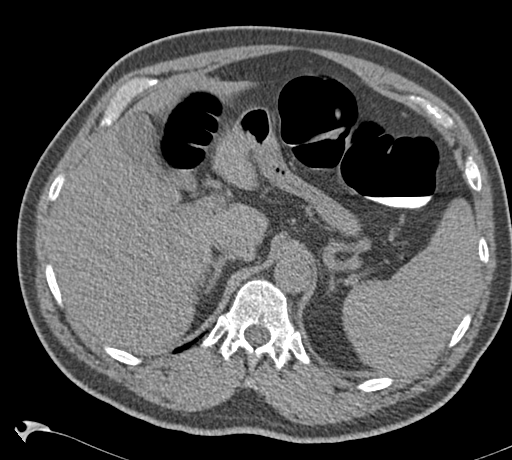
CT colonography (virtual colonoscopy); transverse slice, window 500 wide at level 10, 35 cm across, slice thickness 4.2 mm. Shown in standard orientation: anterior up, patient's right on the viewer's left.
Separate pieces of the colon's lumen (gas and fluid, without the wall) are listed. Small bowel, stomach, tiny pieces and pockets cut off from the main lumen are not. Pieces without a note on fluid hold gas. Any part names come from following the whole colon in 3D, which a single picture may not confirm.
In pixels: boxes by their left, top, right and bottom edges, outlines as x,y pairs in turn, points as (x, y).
Position: supine (face up), as the fluid layers on the posterior side.
Height: about 16 cm above the top of the iliac crests. 6 separate pieces of colon lumen.
1. Hepatic flexure, on the patient's right: outline (167,139,171,139,191,148,201,150,202,154,200,159,191,166,183,166,171,161,167,156,164,147); 1.4 cm wide.
2. Hepatic flexure, on the patient's right: (l=168, t=105, r=214, b=143); 1.9 cm wide.
3. Hepatic flexure, on the patient's right: (l=189, t=96, r=217, b=112); 0.9 cm wide.
4. Transverse colon near the splenic flexure, on the patient's left: (l=280, t=77, r=355, b=142); 3.6 cm wide.
5. Splenic flexure running into the transverse colon, on the patient's left: outline (345,132,347,133,342,139,343,149,338,161,333,165,309,165,301,160,295,152,295,149,309,144,327,140,335,142); 1.7 cm wide.
6. Descending colon running into the splenic flexure, on the patient's left: (l=342, t=127, r=436, b=208); 3.9 cm wide; 10% of it is fluid, tagged bright, near 580 HU, up to 10 mm deep, fluid at (l=365, t=194, r=429, b=208).
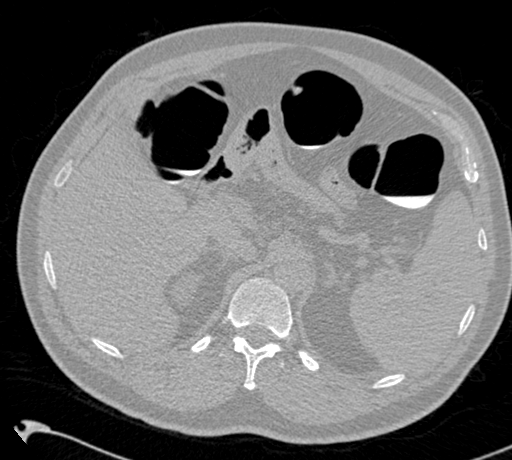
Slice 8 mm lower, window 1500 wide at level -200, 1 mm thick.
The open lumen of the colon shows in 6 places.
1. Hepatic flexure, on the patient's right: (l=137, t=87, r=227, b=169); 4.3 cm wide; gas-filled; some tagged residue lies along the wall.
2. Hepatic flexure, on the patient's right: (l=159, t=170, r=181, b=182); 0.5 cm wide; gas-filled; some tagged residue lies along the wall.
3. Hepatic flexure, on the patient's right: (l=201, t=81, r=223, b=94); 0.6 cm wide.
4. Transverse colon near the splenic flexure, on the patient's left: (l=281, t=71, r=361, b=149); 4.0 cm wide; under 5% fluid, contrast-tagged, about 500 HU, up to 3 mm deep, fluid at (l=301, t=145, r=319, b=149).
5. Splenic flexure, on the patient's left: (l=349, t=145, r=378, b=187); 1.8 cm wide.
6. Descending colon running into the splenic flexure, on the patient's left: (l=375, t=134, r=442, b=209); 3.9 cm wide; 15% of it is fluid, tagged (620 HU), up to 12 mm deep, fluid at (l=383, t=193, r=433, b=209).
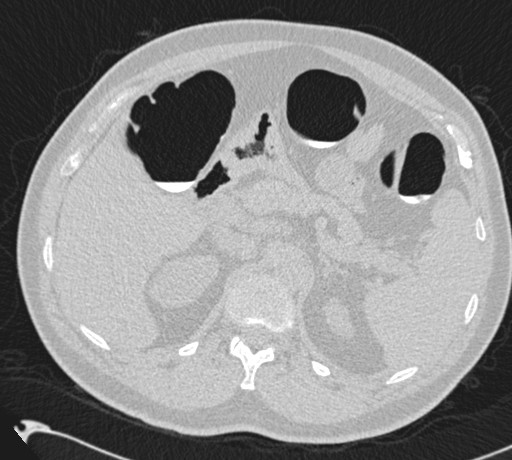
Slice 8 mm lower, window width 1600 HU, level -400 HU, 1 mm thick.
Colon lumen: 4 pieces.
1. Hepatic flexure, on the patient's right: (l=127, t=71, r=234, b=191); 5.2 cm wide; 5% of it is fluid, tagged bright, near 740 HU, up to 8 mm deep, fluid at (l=154, t=180, r=193, b=191).
2. Transverse colon near the splenic flexure, on the patient's left: (l=287, t=70, r=364, b=147); 4.5 cm wide; fluid fills about 5%, tagged (680 HU), up to 7 mm deep, fluid at (l=305, t=138, r=336, b=147).
3. Descending colon running into the splenic flexure, on the patient's left: (l=381, t=153, r=392, b=186); 0.8 cm wide.
4. Descending colon near the splenic flexure, on the patient's left: (l=399, t=133, r=444, b=202); 2.7 cm wide; 10% of it is fluid, contrast-tagged, about 480 HU, up to 6 mm deep, fluid at (l=400, t=194, r=431, b=202).